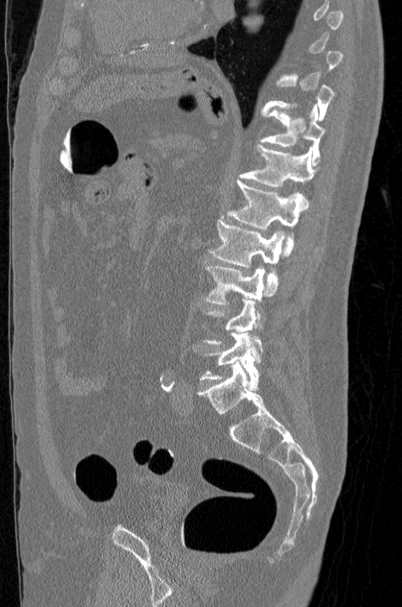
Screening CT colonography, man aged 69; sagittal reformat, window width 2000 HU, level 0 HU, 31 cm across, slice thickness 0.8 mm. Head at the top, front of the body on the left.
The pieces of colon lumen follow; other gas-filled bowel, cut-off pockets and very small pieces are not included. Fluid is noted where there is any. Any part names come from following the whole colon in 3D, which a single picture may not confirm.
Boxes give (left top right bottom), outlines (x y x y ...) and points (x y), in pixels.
Patient prone: fluid settles along the front wall.
The plane lies 2 cm left of the midline. Colon lumen: 6 pieces.
1. Transverse colon: (60 121 117 173); 3.7 cm wide; 15% of it is fluid, tagged (950 HU), up to 11 mm deep, fluid at (60 129 73 171).
2. Sigmoid colon: (76 455 116 501); 2.9 cm wide.
3. Sigmoid colon: (134 441 151 463); 1.2 cm wide.
4. Sigmoid colon: (149 450 172 474); 1.5 cm wide; gas-filled; some tagged residue lies along the wall.
5. Descending colon near the left colic (splenic) flexure: (180 96 193 110); 0.9 cm wide.
6. Rectum near the sigmoid colon: (181 459 275 552); 4.3 cm wide; a little fluid, tagged (470 HU), up to 4 mm deep, fluid at (181 524 185 546).